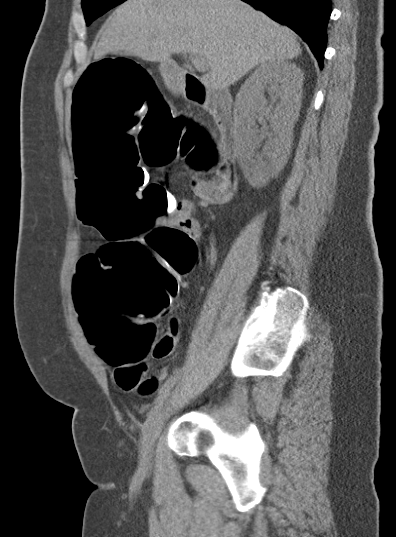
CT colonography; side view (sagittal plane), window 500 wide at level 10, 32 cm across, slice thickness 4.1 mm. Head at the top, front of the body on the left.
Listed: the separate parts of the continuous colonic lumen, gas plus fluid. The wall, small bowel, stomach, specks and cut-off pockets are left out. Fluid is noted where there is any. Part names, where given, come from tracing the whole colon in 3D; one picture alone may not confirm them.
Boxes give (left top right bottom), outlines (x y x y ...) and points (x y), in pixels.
Position: supine (face up), as the fluid layers on the posterior side.
The plane lies 5 cm right of the midline. 4 separate pieces of colon lumen.
1. Transverse colon near the hepatic flexure: (72 58 182 239); 5.0 cm wide; under 5% fluid, contrast-tagged, about 1160 HU, up to 8 mm deep, fluid at (165 191 174 210).
2. Cecum: outline (110 244 142 247 176 283 173 294 162 285 168 302 154 313 127 310 115 314 129 326 154 329 141 358 118 364 107 362 97 351 98 345 89 341 73 296 77 264 82 257 92 254 102 271 114 267 105 263 98 252); 4.4 cm wide; gas-filled; some tagged residue lies along the wall.
3. Ascending colon: outline (160 228 179 231 186 235 194 244 196 250 195 258 186 270 182 272 178 271 147 241 146 237); 2.5 cm wide.
4. Hepatic flexure: outline (191 126 193 126 207 138 208 144 211 147 213 153 212 161 209 164 195 166 187 157 198 144 200 140 198 138 186 152 182 153 181 141); 1.6 cm wide.